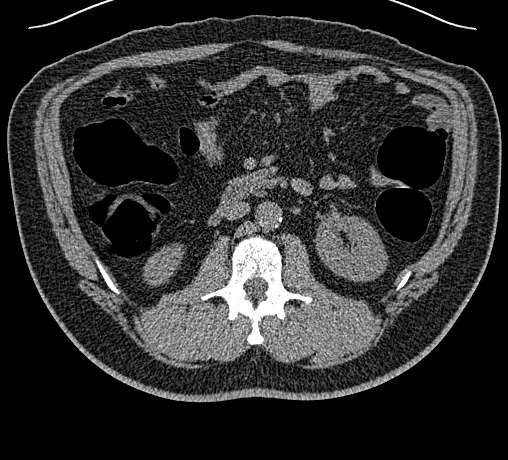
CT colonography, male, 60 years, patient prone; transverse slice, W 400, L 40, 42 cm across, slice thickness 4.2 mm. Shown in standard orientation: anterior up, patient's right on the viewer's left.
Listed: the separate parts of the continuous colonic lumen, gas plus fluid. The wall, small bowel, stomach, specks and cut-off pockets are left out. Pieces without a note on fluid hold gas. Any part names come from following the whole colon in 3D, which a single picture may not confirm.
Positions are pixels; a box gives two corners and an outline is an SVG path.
Level: about 9 cm above the top of the iliac crests. The open lumen of the colon shows in 7 places.
1. Transverse colon, on the patient's right: x1=74 y1=120 x2=175 y2=185; 5.0 cm wide.
2. Ascending colon, on the patient's right: x1=92 y1=205 x2=102 y2=223; 0.8 cm wide.
3. Ascending colon, on the patient's right: outline M125 201L131 202L153 226L148 231L123 234L115 233L110 238L106 235V227L119 207Z; 2.3 cm wide.
4. Ascending colon, on the patient's right: x1=117 y1=246 x2=142 y2=254; 0.6 cm wide.
5. Ascending colon, on the patient's right: x1=148 y1=196 x2=167 y2=207; 0.7 cm wide.
6. Descending colon, on the patient's left: x1=377 y1=189 x2=430 y2=240; 3.8 cm wide.
7. Sigmoid colon, on the patient's left: x1=379 y1=128 x2=444 y2=187; 4.2 cm wide.